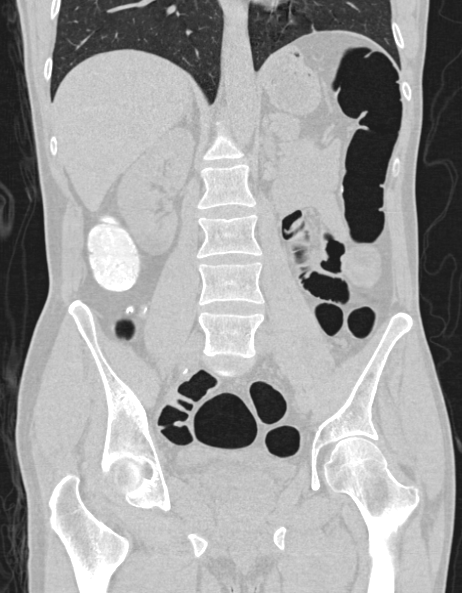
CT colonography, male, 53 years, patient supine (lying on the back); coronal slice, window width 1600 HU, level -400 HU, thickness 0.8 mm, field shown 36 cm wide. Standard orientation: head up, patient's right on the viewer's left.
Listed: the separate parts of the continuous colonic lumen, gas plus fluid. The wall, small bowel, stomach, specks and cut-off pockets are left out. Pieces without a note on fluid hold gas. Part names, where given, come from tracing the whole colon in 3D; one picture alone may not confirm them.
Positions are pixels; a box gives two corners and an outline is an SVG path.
The open lumen of the colon shows in 7 places.
1. Ascending colon near the cecum, on the patient's right: x1=87 y1=217 x2=140 y2=290; 3.8 cm wide; fluid-filled, almost no gas, tagged (360 HU).
2. Cecum, on the patient's right: x1=116 y1=321 x2=133 y2=337; 1.1 cm wide.
3. Upper rectum or lowest sigmoid colon, near the midline: x1=194 y1=393 x2=256 y2=448; 4.0 cm wide.
4. Sigmoid colon, on the patient's left: x1=250 y1=382 x2=285 y2=423; 2.2 cm wide.
5. Sigmoid colon, on the patient's left: x1=266 y1=426 x2=299 y2=456; 2.3 cm wide.
6. Descending colon running into the splenic flexure, on the patient's left: outline M356 48L369 49L364 58L379 52L390 61L397 74L395 82L401 103L399 128L384 179L378 184L382 188V204L377 210L383 213V224L371 242L353 239L343 197L348 147L357 130H369L359 123L368 111L363 110L357 117L347 115L338 100L341 87L333 86L342 58Z; 4.2 cm wide.
7. Sigmoid-descending junction, on the patient's left: x1=348 y1=307 x2=374 y2=337; 1.9 cm wide.